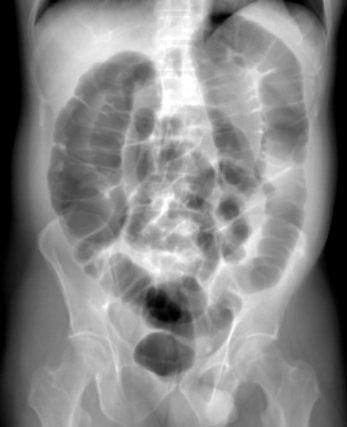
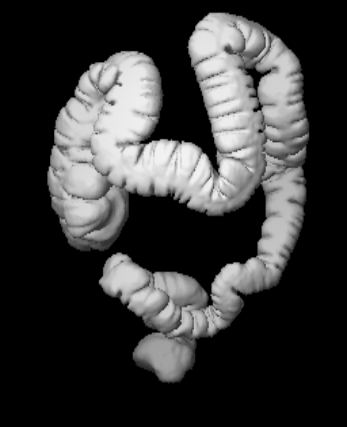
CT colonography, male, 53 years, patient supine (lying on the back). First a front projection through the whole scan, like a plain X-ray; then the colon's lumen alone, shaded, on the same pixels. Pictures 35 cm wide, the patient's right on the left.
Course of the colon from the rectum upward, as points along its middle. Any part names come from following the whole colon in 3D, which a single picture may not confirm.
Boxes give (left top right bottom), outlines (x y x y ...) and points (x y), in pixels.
Rectum: (162 373) -> (155 354) -> (179 332) -> (172 318).
Rectosigmoid region: (172 318) -> (166 304) -> (190 294).
Sigmoid colon: (190 294) -> (158 293) -> (125 276) -> (123 276) -> (147 303) -> (172 325) -> (208 324) -> (229 305) -> (239 278) -> (255 278).
Sigmoid-descending junction: (255 278) -> (274 255) -> (284 220) -> (283 202).
Descending colon: (283 202) -> (272 169) -> (281 139) -> (283 111) -> (286 73) -> (269 52).
Splenic flexure: (269 52) -> (238 34) -> (212 41) -> (211 50).
Transverse colon: (211 50) -> (226 86) -> (239 124) -> (244 162) -> (226 194) -> (192 181) -> (155 172) -> (120 160) -> (123 124) -> (141 90).
Hepatic flexure: (141 90) -> (121 71) -> (105 98).
Ascending colon: (105 98) -> (88 134) -> (87 143).
Upper cecum or lowest ascending colon: (87 143) -> (80 180).
Cecum: (80 180) -> (94 213) -> (99 217).
Length along the centre, lowest rectum to cecum: 148 cm. Gas 2,120 mL, fluid 160 mL. The lumen is widest in the cecum (5.0 cm). Above the top of the iliac crests, the splenic flexure rises 17 cm and the hepatic flexure 13 cm.